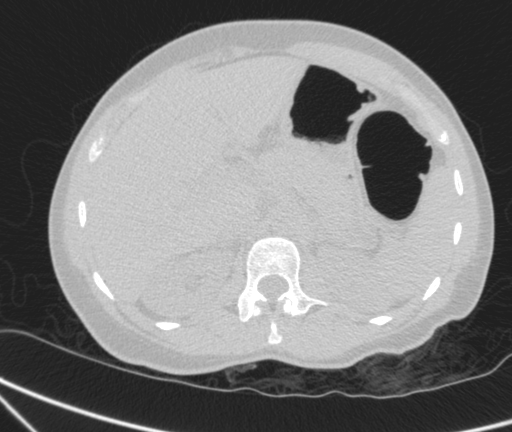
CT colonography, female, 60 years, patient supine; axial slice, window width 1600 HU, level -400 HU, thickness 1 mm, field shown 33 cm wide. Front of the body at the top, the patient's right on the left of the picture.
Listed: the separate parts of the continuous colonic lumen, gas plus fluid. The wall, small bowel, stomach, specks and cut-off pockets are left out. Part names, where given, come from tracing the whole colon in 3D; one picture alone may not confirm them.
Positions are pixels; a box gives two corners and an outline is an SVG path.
Level: about 10 cm above the top of the iliac crests. The open lumen of the colon shows in one place.
Left colic (splenic) flexure, on the patient's left, at x1=357 y1=112 x2=430 y2=219: 3.6 cm wide, filled with gas.